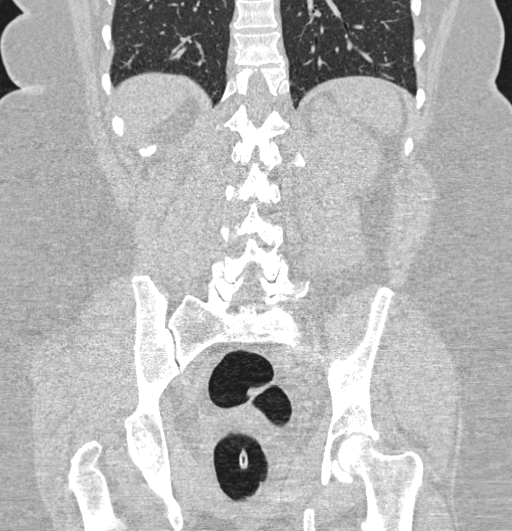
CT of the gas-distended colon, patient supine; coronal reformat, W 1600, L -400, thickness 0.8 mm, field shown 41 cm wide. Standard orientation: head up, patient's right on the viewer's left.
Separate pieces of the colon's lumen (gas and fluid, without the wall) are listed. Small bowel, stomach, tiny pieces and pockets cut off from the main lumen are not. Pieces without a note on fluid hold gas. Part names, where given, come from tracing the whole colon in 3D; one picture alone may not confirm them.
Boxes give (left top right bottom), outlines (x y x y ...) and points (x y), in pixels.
Colon lumen: 3 pieces.
Loop of colon, near the midline, at (209 351 272 407): 3.1 cm wide. Rectum, near the midline, at (214 436 266 499): 3.9 cm wide. Loop of colon, near the midline, at outline (272 387 277 387 280 389 289 402 290 414 282 417 284 419 288 417 288 419 284 422 280 420 272 421 259 407 255 406 253 402 258 395): 2.2 cm wide.